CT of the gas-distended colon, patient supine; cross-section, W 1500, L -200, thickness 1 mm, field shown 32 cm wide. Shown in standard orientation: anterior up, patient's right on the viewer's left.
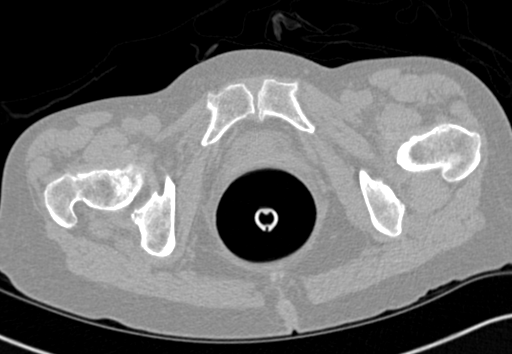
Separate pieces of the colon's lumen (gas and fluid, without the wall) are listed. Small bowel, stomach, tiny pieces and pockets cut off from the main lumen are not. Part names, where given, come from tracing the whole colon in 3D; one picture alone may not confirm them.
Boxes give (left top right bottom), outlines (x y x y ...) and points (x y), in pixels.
Level: about 16 cm below the top of the iliac crests. One piece of colon lumen.
1. Rectum, near the midline: (217 170 315 261) (without the non-lumen island at outline (260 206 272 207 279 215 277 225 270 232 263 232 254 223 253 214)); 2.4 cm wide; gas, with bright residue at its wall.